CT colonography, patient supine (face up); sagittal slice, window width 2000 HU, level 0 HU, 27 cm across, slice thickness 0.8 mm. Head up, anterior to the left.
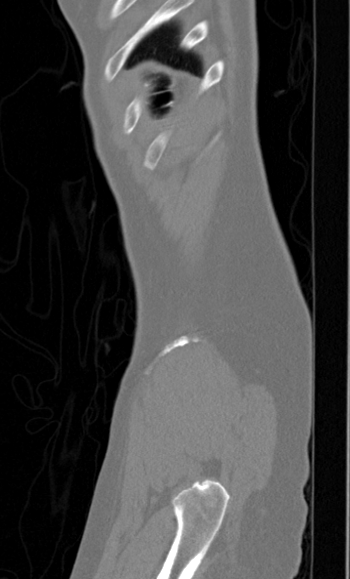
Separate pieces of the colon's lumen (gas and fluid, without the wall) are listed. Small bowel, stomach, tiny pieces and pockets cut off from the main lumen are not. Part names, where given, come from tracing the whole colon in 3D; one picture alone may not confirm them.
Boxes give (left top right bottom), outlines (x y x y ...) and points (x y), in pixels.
The plane lies 14 cm left of the midline. One piece of colon lumen.
1. Descending colon near the splenic flexure: (153 92 170 108); 0.9 cm wide; gas only.